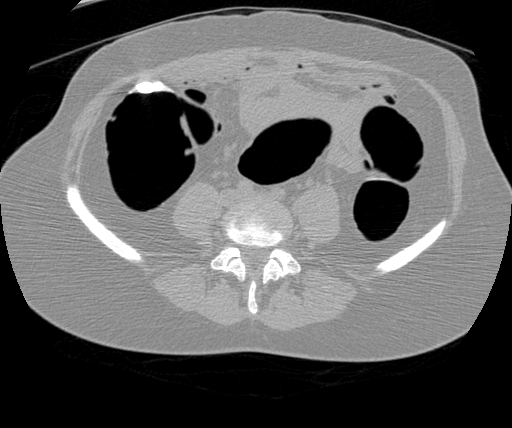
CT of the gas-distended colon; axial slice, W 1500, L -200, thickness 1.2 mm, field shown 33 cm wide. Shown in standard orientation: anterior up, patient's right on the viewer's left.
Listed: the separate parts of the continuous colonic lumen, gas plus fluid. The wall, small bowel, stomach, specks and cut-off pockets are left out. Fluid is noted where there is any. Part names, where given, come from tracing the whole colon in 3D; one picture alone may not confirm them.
Boxes give (left top right bottom), outlines (x y x y ...) and points (x y), in pixels.
The fluid lies against the front wall of the bowel, so the patient is prone.
The slice lies at the top of the iliac crests. Colon lumen: 4 pieces.
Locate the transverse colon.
On the patient's left, (361 107 422 180), 3.3 cm wide.
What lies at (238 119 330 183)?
Sigmoid colon, 3.6 cm wide.
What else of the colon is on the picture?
Ascending colon, on the patient's right, outline (144 81 159 82 178 100 204 111 212 130 207 140 199 143 185 112 181 113 179 126 190 144 183 155 193 155 192 170 165 199 140 210 127 205 115 190 106 127 117 118 113 114 115 109 127 96 135 94 136 85), 4.9 cm wide, fluid fills about 5%, tagged (2410 HU), up to 10 mm deep, fluid at (135 81 171 95).
Descending colon near the sigmoid colon, on the patient's left, (354 181 408 240), 3.3 cm wide.